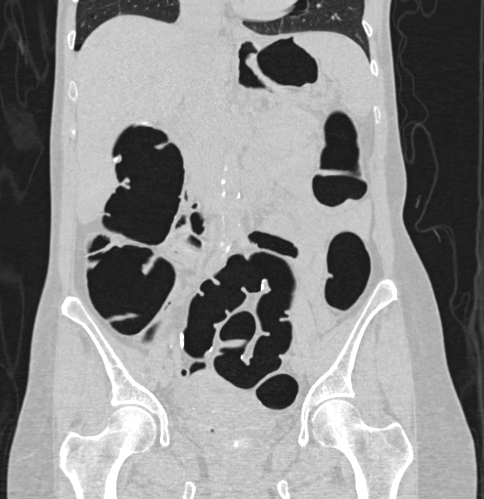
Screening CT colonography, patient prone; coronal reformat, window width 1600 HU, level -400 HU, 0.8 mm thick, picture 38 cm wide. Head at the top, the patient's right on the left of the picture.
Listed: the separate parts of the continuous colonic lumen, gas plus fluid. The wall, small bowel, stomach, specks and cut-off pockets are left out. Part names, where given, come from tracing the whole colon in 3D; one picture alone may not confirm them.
Boxes give (left top right bottom), outlines (x y x y ...) and points (x y), in pixels.
The open lumen of the colon shows in 9 places.
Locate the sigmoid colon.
Across the midline, outline (261 252 289 268 287 316 278 321 290 324 291 337 277 355 279 366 241 387 222 376 214 361 224 354 222 348 243 346 239 359 248 366 258 339 270 335 257 313 261 297 271 290 266 278 257 291 240 287 243 300 212 324 211 345 201 357 185 349 184 331 193 298 205 294 201 285 210 280 219 286 215 276 231 256 247 261), 2.3 cm wide, gas-filled; some tagged residue lies along the wall; near the midline, (220 311 254 340), 2.0 cm wide, gas-filled, no fluid; on the patient's left, (256 374 297 408), 2.6 cm wide, gas-filled, no fluid.
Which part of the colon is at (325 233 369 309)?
Descending colon near the sigmoid colon, 3.2 cm wide, gas-filled, no fluid.
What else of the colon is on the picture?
Cecum, on the patient's right, (87 246 174 334), 4.4 cm wide, gas-filled, no fluid.
Cecum-ascending junction, on the patient's right, (89 236 108 251), 0.9 cm wide, gas-filled, no fluid.
Transverse colon running into the hepatic flexure, on the patient's right, (103 126 183 244), 4.4 cm wide, gas, with bright residue at its wall.
Transverse colon, on the patient's left, (313 175 366 205), 2.3 cm wide, filled with gas.
Splenic flexure running into the transverse colon, on the patient's left, (321 113 357 171), 2.5 cm wide, filled with gas.